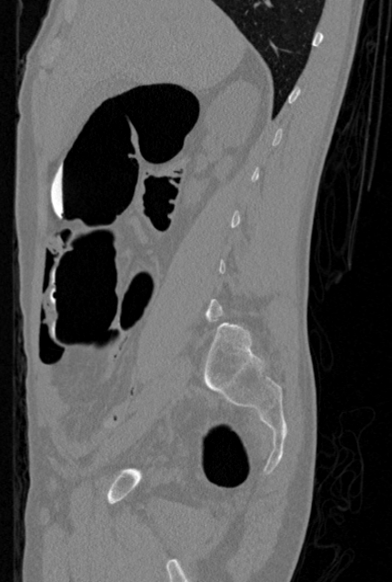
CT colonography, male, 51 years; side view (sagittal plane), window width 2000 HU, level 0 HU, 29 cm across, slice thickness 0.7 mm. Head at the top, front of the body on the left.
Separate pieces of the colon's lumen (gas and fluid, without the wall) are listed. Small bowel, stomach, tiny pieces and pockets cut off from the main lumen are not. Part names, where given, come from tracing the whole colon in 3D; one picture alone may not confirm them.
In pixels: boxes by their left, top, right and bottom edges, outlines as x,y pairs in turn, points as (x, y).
The fluid lies against the front wall of the bowel, so the patient is prone (face down).
The plane lies 5 cm right of the midline. 4 separate pieces of colon lumen.
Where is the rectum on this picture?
(l=203, t=426, r=248, b=486), 3.2 cm wide, gas only.
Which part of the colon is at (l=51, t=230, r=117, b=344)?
Ascending colon near the cecum, 4.4 cm wide, a little fluid, tagged bright, near 510 HU, up to 3 mm deep, fluid at (l=52, t=272, r=55, b=281).
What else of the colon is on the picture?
Transverse colon running into the right colic (hepatic) flexure, outline (152,84,178,85,197,101,196,121,183,137,181,148,165,161,145,159,137,130,126,115,134,151,126,155,137,163,131,200,108,224,89,225,80,217,60,217,51,202,52,182,91,115,103,102), 5.6 cm wide, fluid fills about 5%, tagged (930 HU), up to 10 mm deep, fluid at (l=51, t=166, r=64, b=217).
Cecum, outline (140,273,145,273,150,277,152,283,151,293,141,315,131,326,123,328,121,326,122,303,133,279), 1.7 cm wide, no fluid.